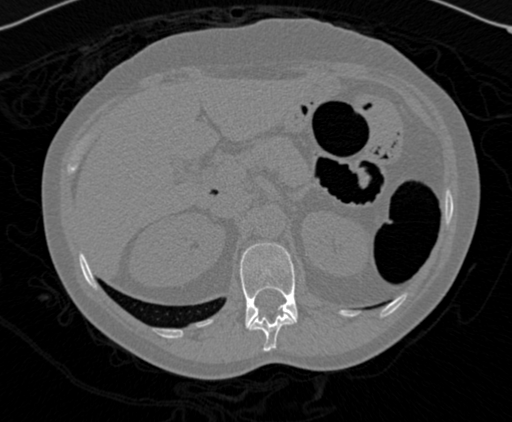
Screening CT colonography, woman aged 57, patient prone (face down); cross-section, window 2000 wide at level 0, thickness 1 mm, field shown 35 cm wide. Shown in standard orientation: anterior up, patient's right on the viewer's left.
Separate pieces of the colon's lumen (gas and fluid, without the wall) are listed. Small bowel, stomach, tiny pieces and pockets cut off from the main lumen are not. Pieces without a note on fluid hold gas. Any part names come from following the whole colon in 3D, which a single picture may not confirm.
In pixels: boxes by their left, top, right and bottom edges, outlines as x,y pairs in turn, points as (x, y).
Level: about 12 cm above the iliac crests. 2 separate pieces of colon lumen.
1. Transverse colon, on the patient's left: (l=313, t=102, r=368, b=155); 3.2 cm wide.
2. Descending colon near the left colic (splenic) flexure, on the patient's left: (l=374, t=182, r=440, b=283); 3.5 cm wide.